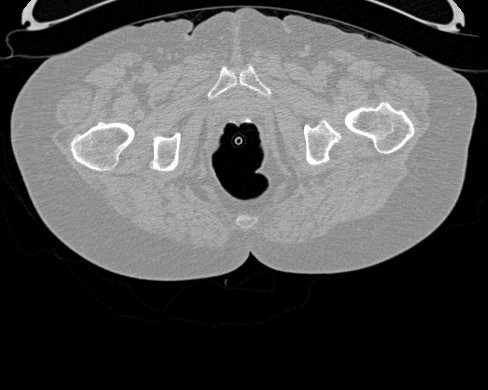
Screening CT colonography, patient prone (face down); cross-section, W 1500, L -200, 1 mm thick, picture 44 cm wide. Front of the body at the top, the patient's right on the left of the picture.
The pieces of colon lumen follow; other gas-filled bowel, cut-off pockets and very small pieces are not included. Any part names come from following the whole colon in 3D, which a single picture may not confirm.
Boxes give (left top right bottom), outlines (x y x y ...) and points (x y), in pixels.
The slice lies about 15 cm below the iliac crests. One piece of colon lumen.
| Part | Side | Place | Width | Content |
| --- | --- | --- | --- | --- |
| rectum | near the midline | (212 124 267 198) | 3.8 cm | gas, with bright residue at its wall |